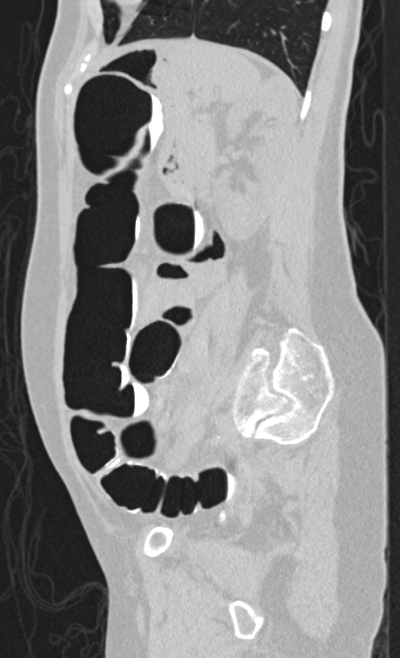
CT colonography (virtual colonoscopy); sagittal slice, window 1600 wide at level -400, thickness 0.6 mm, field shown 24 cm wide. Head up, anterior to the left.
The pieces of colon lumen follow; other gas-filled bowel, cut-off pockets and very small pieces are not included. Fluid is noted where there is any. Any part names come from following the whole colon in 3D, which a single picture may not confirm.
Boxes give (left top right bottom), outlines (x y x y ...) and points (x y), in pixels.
Position: supine (face up), as the fluid layers on the posterior side.
The plane lies 5 cm left of the midline. The open lumen of the colon shows in 5 places.
1. Colon: outline (127 169 135 176 131 191 140 218 133 243 138 247 119 262 97 267 123 269 135 281 134 323 123 330 130 348 155 322 169 324 179 346 161 375 141 381 131 372 124 345 122 360 110 362 121 382 122 368 128 377 117 389 140 386 147 405 137 414 134 409 116 415 69 406 63 376 67 324 78 292 78 218 90 208 86 196 92 186 106 185); 3.7 cm wide; fluid fills about 5%, tagged bright, near 1980 HU, up to 9 mm deep, fluid at (134 217 140 238), (129 244 138 252), (128 280 136 327), (121 368 128 384) and (133 385 147 414).
2. Colon: (71 416 114 472); 2.0 cm wide; gas-filled; some tagged residue lies along the wall.
3. Colon: (75 75 161 172); 4.1 cm wide; 10% of it is fluid, tagged (1180 HU), up to 9 mm deep, fluid at (148 95 161 145).
4. Colon: outline (122 465 153 470 154 477 161 477 165 487 172 477 188 477 197 482 205 470 220 469 233 479 233 488 230 497 209 507 204 507 198 499 186 514 181 510 174 516 162 513 164 488 154 510 143 511 141 506 129 509 118 505 101 482); 2.5 cm wide; fluid fills about 5%, contrast-tagged, about 740 HU, up to 5 mm deep, fluid at (225 474 233 497).
5. Colon: (154 205 202 252); 2.8 cm wide; about 10% fluid, tagged bright, near 960 HU, up to 6 mm deep, fluid at (193 213 202 245).